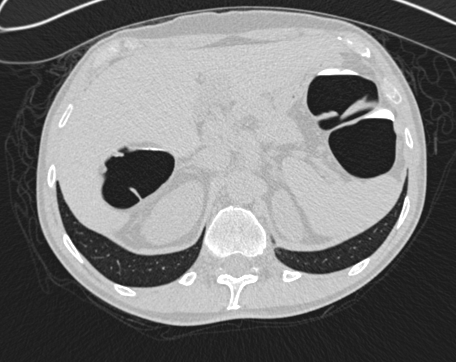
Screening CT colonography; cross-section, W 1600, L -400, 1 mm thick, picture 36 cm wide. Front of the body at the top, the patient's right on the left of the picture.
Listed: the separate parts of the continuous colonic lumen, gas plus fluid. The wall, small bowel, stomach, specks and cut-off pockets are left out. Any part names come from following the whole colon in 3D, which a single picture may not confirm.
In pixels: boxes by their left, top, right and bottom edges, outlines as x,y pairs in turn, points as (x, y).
The fluid lies against the anterior wall of the bowel, so the patient is prone (lying on the front).
Height: about 13 cm above the top of the iliac crests. 3 separate pieces of colon lumen.
1. Hepatic flexure, on the patient's right: (l=103, t=148, r=173, b=207); 3.1 cm wide; gas, with bright residue at its wall.
2. Splenic flexure, on the patient's left: outline (329,69,353,71,357,76,371,81,376,88,377,98,367,99,367,94,358,98,339,115,339,119,341,121,355,113,368,110,365,113,325,129,319,122,337,117,338,112,330,109,314,114,308,106,307,99,311,82,319,72); 3.1 cm wide; fluid fills about 10%, tagged (930 HU), up to 5 mm deep, fluid at (l=318, t=69, r=356, b=75).
3. Descending colon running into the splenic flexure, on the patient's left: (l=329, t=108, r=395, b=177); 4.3 cm wide; fluid fills about 5%, tagged bright, near 1030 HU, up to 11 mm deep, fluid at (l=366, t=108, r=393, b=121).
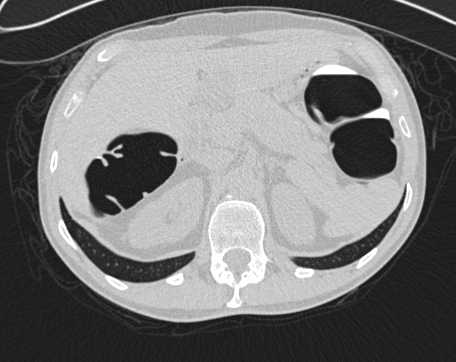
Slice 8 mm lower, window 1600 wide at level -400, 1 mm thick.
Colon lumen: 3 pieces.
1. Hepatic flexure, on the patient's right: outline (144,133,159,133,175,143,175,153,158,152,175,158,172,172,151,191,142,191,142,197,126,208,113,195,105,194,120,210,114,214,97,211,89,195,86,178,89,166,98,159,107,167,109,163,103,155,115,158,124,155,115,152,123,147,122,143,108,149,115,139); 3.5 cm wide; gas only.
2. Transverse colon near the splenic flexure, on the patient's left: (l=305, t=65, r=381, b=121); 3.9 cm wide; about 10% fluid, tagged (1080 HU), up to 9 mm deep, fluid at (l=314, t=65, r=354, b=76).
3. Descending colon near the splenic flexure, on the patient's left: (l=331, t=108, r=396, b=176); 4.4 cm wide; 5% of it is fluid, contrast-tagged, about 1170 HU, up to 10 mm deep, fluid at (l=367, t=108, r=388, b=120).
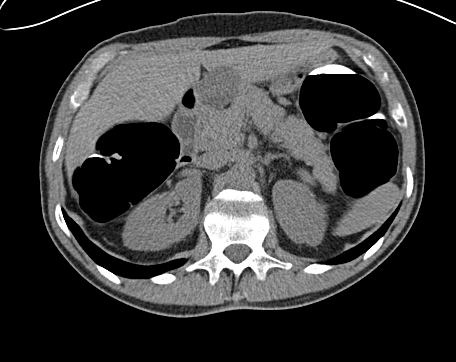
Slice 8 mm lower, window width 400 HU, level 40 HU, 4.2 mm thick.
The open lumen of the colon shows in 4 places.
1. Hepatic flexure, on the patient's right: outline (145,124,160,125,174,136,178,144,177,156,172,158,174,165,139,200,126,199,127,208,99,221,81,206,81,195,74,184,76,174,79,178,84,175,83,165,91,158,102,159,108,166,113,159,122,160,118,150,102,153,104,148,98,147,100,140,118,127); 4.1 cm wide; gas, with bright residue at its wall.
2. Transverse colon near the splenic flexure, on the patient's left: (l=301, t=65, r=379, b=130); 4.2 cm wide; fluid fills about 10%, contrast-tagged, about 1050 HU, up to 9 mm deep, fluid at (l=310, t=65, r=353, b=75).
3. Descending colon near the splenic flexure, on the patient's left: (l=331, t=122, r=396, b=193); 4.4 cm wide; filled with gas.
4. Descending colon near the splenic flexure, on the patient's left: (l=370, t=115, r=383, b=125); 0.7 cm wide; about 50% fluid, contrast-tagged, about 880 HU, up to 4 mm deep, fluid at (l=370, t=115, r=381, b=119).